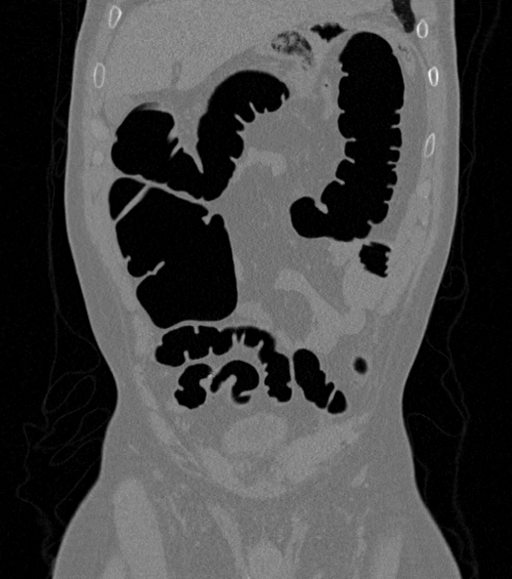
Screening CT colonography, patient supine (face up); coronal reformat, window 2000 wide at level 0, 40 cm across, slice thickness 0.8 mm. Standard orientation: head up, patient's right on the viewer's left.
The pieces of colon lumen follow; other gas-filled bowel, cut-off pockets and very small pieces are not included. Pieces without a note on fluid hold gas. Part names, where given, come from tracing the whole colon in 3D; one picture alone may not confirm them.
Pixels: a box is [left, top, right, bottom], an outline [x, y, x, y, ...], a point [x, y].
10 separate pieces of colon lumen.
1. Ascending colon near the cecum, on the patient's right: outline [120, 178, 130, 178, 144, 184, 113, 218, 110, 211, 109, 197, 114, 182]; 1.8 cm wide.
2. Transverse colon near the hepatic flexure, on the patient's right: outline [247, 71, 277, 79, 284, 84, 288, 96, 282, 92, 278, 108, 269, 111, 265, 107, 263, 112, 257, 111, 249, 100, 253, 113, 250, 121, 233, 114, 242, 125, 235, 130, 242, 140, 242, 149, 238, 157, 228, 157, 234, 168, 218, 196, 209, 200, 202, 195, 196, 198, 187, 191, 174, 190, 167, 181, 124, 172, 114, 163, 116, 132, 138, 108, 171, 116, 173, 124, 166, 139, 177, 141, 169, 157, 182, 149, 202, 174, 197, 149, 200, 120, 207, 113, 215, 90, 231, 76]; 4.0 cm wide.
3. Cecum, on the patient's right: [116, 188, 236, 327]; 5.8 cm wide.
4. Sigmoid colon, on the patient's right: outline [186, 326, 191, 326, 195, 334, 199, 333, 199, 326, 211, 327, 220, 333, 225, 329, 249, 327, 267, 333, 273, 340, 273, 350, 287, 359, 289, 380, 285, 384, 290, 388, 289, 399, 280, 401, 269, 395, 270, 387, 265, 383, 269, 373, 266, 370, 268, 363, 262, 362, 259, 355, 264, 341, 261, 338, 256, 344, 248, 345, 244, 330, 239, 338, 235, 330, 231, 333, 231, 344, 221, 354, 214, 353, 209, 345, 206, 355, 193, 359, 184, 349, 184, 361, 179, 365, 158, 361, 156, 350, 163, 344, 163, 336]; 1.8 cm wide.
5. Sigmoid colon, on the patient's right: outline [198, 364, 206, 365, 210, 370, 206, 376, 201, 377, 198, 380, 198, 384, 205, 392, 203, 402, 190, 408, 179, 403, 175, 396, 175, 392, 177, 390, 182, 391, 184, 389, 184, 387, 179, 383, 179, 379, 185, 370, 190, 366]; 1.7 cm wide.
6. Sigmoid colon, near the midline: outline [233, 361, 244, 362, 253, 367, 257, 373, 257, 384, 252, 388, 241, 390, 237, 396, 239, 398, 248, 397, 244, 402, 237, 401, 233, 396, 233, 386, 237, 381, 237, 376, 234, 373, 230, 373, 225, 379, 221, 380, 215, 390, 212, 390, 211, 388, 213, 379, 220, 373, 223, 367]; 1.7 cm wide.
7. Splenic flexure running into the transverse colon, on the patient's left: outline [360, 33, 383, 39, 401, 74, 402, 105, 394, 110, 399, 120, 390, 125, 398, 128, 401, 142, 388, 148, 398, 152, 397, 160, 386, 162, 394, 165, 396, 179, 385, 187, 392, 190, 383, 201, 385, 216, 378, 222, 369, 218, 365, 236, 306, 237, 294, 228, 292, 205, 309, 198, 326, 214, 323, 192, 333, 181, 345, 183, 336, 175, 342, 161, 355, 163, 345, 148, 357, 139, 340, 131, 345, 110, 338, 98, 340, 81, 349, 75, 340, 56]; 4.5 cm wide.
8. Sigmoid colon, on the patient's left: outline [300, 349, 306, 349, 315, 356, 318, 362, 318, 369, 324, 374, 324, 384, 326, 385, 331, 382, 333, 385, 324, 407, 320, 407, 314, 401, 307, 399, 303, 388, 297, 382, 294, 355]; 1.9 cm wide.
9. Sigmoid colon, on the patient's left: outline [337, 390, 341, 392, 344, 398, 345, 405, 343, 410, 331, 412, 328, 408]; 1.1 cm wide.
10. Sigmoid colon, on the patient's left: [356, 360, 364, 371]; 0.7 cm wide.